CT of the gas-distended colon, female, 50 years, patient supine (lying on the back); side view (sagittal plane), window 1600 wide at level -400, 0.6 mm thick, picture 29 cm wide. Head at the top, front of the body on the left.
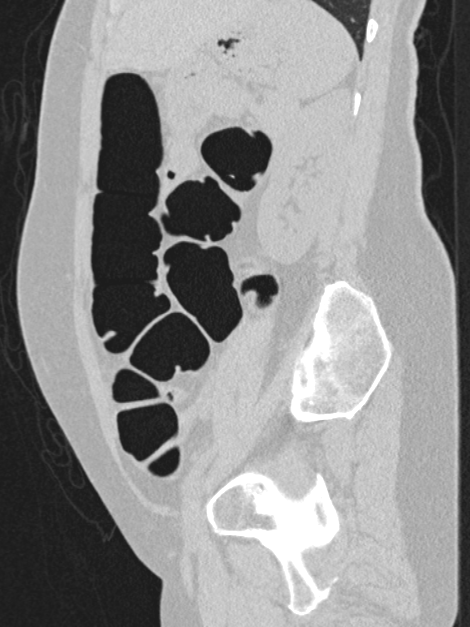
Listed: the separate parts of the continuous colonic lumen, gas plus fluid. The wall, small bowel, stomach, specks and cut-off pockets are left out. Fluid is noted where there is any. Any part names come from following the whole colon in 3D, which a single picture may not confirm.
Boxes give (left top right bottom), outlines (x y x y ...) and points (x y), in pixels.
The plane lies 6 cm left of the midline. The open lumen of the colon shows in 9 places.
Colon at (92 73 169 352): 3.8 cm wide. Colon at (113 370 157 402): 1.8 cm wide. Colon at (118 404 177 459): 2.8 cm wide. Colon at (130 313 208 380): 3.0 cm wide. Colon at outline (173 448 177 448 178 451 178 460 174 470 167 473 166 475 158 475 157 473 151 471 149 468 150 464 153 461 160 458 166 452 172 450): 1.1 cm wide. Colon at (162 177 239 240): 3.2 cm wide. Colon at outline (179 242 190 242 201 249 217 246 226 254 241 316 221 341 215 341 207 333 169 286 167 275 171 266 164 261 164 255): 3.7 cm wide. Colon at (201 128 271 189): 3.0 cm wide. Colon at outline (260 275 272 276 276 284 276 292 275 294 269 296 267 303 266 301 264 303 260 303 258 299 259 293 255 288 249 288 248 290 242 291 242 285 247 279): 1.2 cm wide.